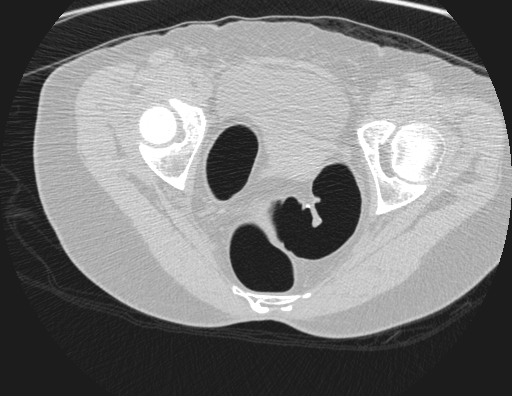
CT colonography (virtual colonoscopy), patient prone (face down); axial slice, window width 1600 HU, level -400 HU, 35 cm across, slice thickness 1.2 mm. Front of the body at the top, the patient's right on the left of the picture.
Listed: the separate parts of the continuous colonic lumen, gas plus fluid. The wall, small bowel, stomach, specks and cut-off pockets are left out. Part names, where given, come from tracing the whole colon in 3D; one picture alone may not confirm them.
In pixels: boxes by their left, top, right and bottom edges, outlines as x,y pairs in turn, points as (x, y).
The slice lies about 12 cm below the iliac crests. The open lumen of the colon shows in 3 places.
1. Sigmoid colon, near the midline: (l=207, t=125, r=257, b=199); 3.0 cm wide; gas-filled, no fluid.
2. Rectum near the sigmoid colon, near the midline: (l=230, t=225, r=292, b=291); 3.3 cm wide; no fluid.
3. Sigmoid colon, on the patient's left: outline (337,164,347,168,359,192,357,222,343,243,329,253,318,258,298,256,278,236,275,208,294,198,302,211,309,209,310,224,316,228,323,220,315,206,321,198,313,193,313,182,324,168); 2.7 cm wide; gas only.